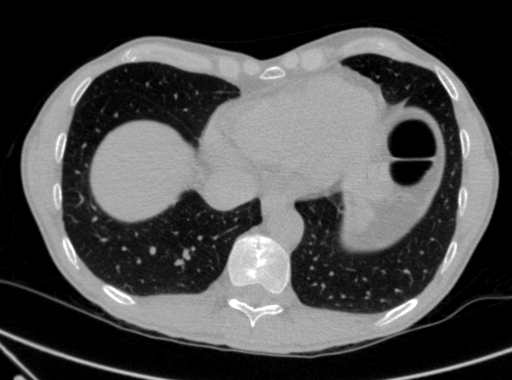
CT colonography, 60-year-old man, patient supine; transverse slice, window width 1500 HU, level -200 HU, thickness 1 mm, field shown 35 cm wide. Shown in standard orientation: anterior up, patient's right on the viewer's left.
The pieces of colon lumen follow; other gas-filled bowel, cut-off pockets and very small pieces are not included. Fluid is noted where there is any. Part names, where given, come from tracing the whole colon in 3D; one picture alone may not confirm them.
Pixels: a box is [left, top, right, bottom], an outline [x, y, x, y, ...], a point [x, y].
Height: about 20 cm above the iliac crests. 2 separate pieces of colon lumen.
1. Left colic (splenic) flexure, on the patient's left: [389, 121, 434, 157]; 2.4 cm wide.
2. Left colic (splenic) flexure, on the patient's left: [392, 161, 430, 184]; 1.5 cm wide.